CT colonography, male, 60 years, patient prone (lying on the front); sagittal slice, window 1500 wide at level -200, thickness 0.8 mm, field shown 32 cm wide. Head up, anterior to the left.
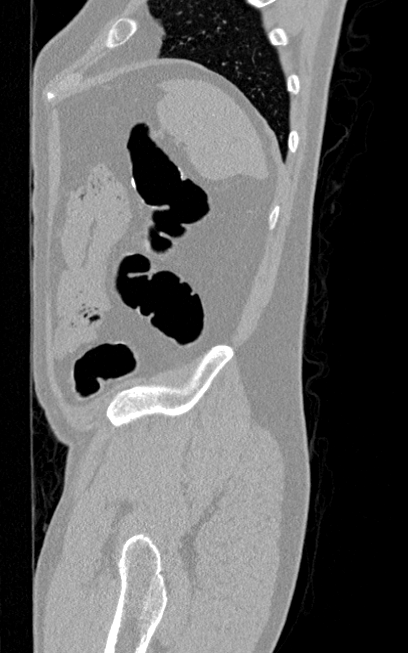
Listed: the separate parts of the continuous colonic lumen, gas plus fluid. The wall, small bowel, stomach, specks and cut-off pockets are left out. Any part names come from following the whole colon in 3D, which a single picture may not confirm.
Pixels: a box is [left, top, right, bottom], an outline [x, y, x, y, ...], a point [x, y].
The plane lies 12 cm left of the midline. The open lumen of the colon shows in 3 places.
1. Sigmoid colon near the descending colon: outline [104, 344, 124, 345, 132, 354, 135, 361, 134, 366, 129, 372, 117, 377, 105, 379, 97, 376, 95, 380, 98, 388, 83, 395, 76, 388, 76, 361, 88, 351]; 2.6 cm wide; gas-filled, no fluid.
2. Descending colon: outline [137, 254, 148, 260, 149, 267, 145, 271, 127, 272, 129, 278, 146, 275, 150, 280, 154, 274, 168, 271, 178, 278, 179, 284, 185, 282, 188, 285, 191, 296, 197, 295, 202, 310, 202, 327, 192, 341, 180, 343, 152, 323, 153, 311, 146, 315, 139, 305, 134, 308, 124, 302, 117, 288, 120, 265, 126, 257]; 3.6 cm wide; gas-filled, no fluid.
3. Descending colon: outline [139, 124, 147, 127, 147, 136, 176, 167, 180, 180, 190, 180, 206, 194, 208, 210, 194, 221, 181, 222, 182, 233, 157, 232, 170, 242, 164, 250, 152, 247, 150, 230, 156, 223, 154, 212, 167, 211, 170, 206, 146, 203, 131, 181, 133, 162, 127, 145, 132, 129]; 3.5 cm wide; a little fluid, tagged (830 HU), up to 5 mm deep, fluid at [131, 177, 136, 188].